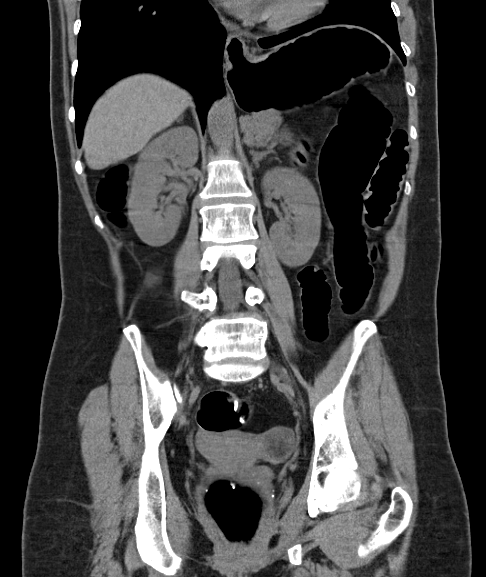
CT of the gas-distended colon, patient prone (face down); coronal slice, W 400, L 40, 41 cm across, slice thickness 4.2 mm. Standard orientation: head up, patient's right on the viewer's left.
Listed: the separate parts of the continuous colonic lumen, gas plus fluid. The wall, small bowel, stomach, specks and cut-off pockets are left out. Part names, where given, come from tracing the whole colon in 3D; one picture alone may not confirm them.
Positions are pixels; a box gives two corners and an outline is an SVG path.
The open lumen of the colon shows in 4 places.
1. Loop of colon, on the patient's right: x1=98 y1=169 x2=125 y2=209; 1.9 cm wide; no fluid.
2. Loop of colon, near the midline: x1=198 y1=392 x2=234 y2=429; 2.3 cm wide; gas-filled; some tagged residue lies along the wall.
3. Rectum, near the midline: x1=210 y1=486 x2=255 y2=536; 3.1 cm wide; filled with gas.
4. Loop of colon, on the patient's left: outline M372 102L388 114L389 129L386 136H381L384 147L366 184L357 193L360 207L354 224L363 235L364 263L370 267L371 281L356 307L348 309L341 295L346 288L340 284L336 271L339 229L325 200L320 163L332 130L344 127L340 123L342 110Z; 4.5 cm wide; gas-filled, no fluid.